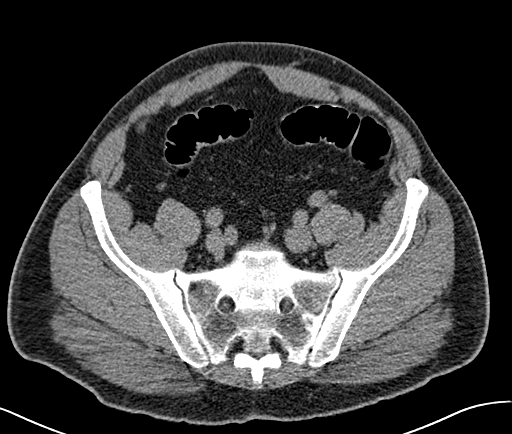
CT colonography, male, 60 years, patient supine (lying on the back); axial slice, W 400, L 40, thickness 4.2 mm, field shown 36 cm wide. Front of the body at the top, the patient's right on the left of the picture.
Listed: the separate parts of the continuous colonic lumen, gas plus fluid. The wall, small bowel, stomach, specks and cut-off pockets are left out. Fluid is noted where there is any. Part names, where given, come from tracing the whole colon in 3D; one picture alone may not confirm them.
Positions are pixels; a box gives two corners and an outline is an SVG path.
Level: about 7 cm below the top of the iliac crests. Colon lumen: 4 pieces.
1. Colon, on the patient's right: x1=166 y1=144 x2=189 y2=162; 1.0 cm wide.
2. Colon, on the patient's right: outline M220 106L229 107L235 117L241 111L247 112L245 129L238 134L231 131L226 136L218 133L213 140L195 139L193 148L186 147L169 137L172 128L184 117L193 116L200 124V111L214 110Z; 1.8 cm wide.
3. Colon, on the patient's left: x1=282 y1=106 x2=357 y2=145; 2.1 cm wide.
4. Colon, on the patient's left: outline M365 118L371 119L376 126L385 131L388 146L384 152L374 154L368 159L362 160L358 154H354L353 147Z; 2.1 cm wide.
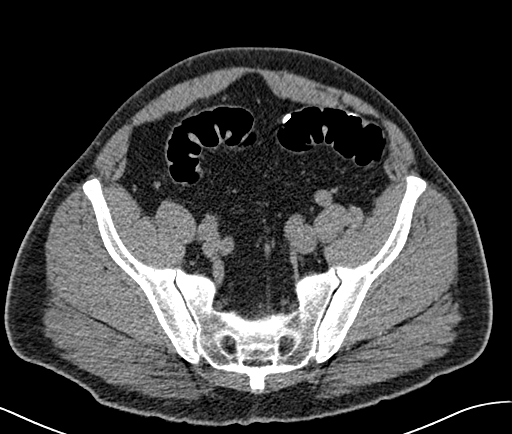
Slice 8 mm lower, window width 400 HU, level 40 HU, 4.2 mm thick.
3 separate pieces of colon lumen.
1. Colon, on the patient's right: outline M176 128L182 131L191 144H194L199 148L197 153L190 150L185 153L189 159L195 160L196 163L192 169L193 175L183 180H177L173 176L171 167L174 166L176 162L169 158L170 141L173 138Z; 1.4 cm wide.
2. Colon, near the midline: outline M218 109H238L249 114L251 118L250 126L235 143H229L234 136L232 129L227 126L222 135L220 125L214 118L211 121V126L217 140L215 144L211 145L203 143L200 137L184 124V122L201 114L208 113L212 116Z; 1.6 cm wide.
3. Colon, on the patient's left: outline M313 108L321 115L325 110H331L358 118L360 132L369 126L378 128L381 142L378 152L365 163H359L356 153L346 155L335 147L334 139L329 142L326 140L330 128L325 121L319 127L320 141L309 131V140L305 139L301 143L302 148L294 149L283 144L280 133L287 130V122L294 114Z; 1.9 cm wide; gas, with bright residue at its wall.
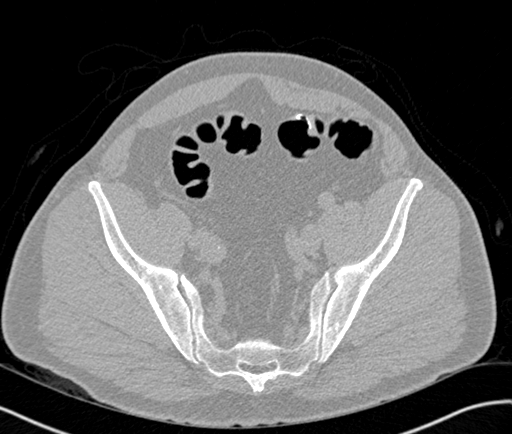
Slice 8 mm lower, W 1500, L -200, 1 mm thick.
Colon lumen: 6 pieces.
1. Colon, on the patient's right: outline M174 151L184 154L197 155V158L186 163L188 168L192 169L201 163L208 168V175L204 180L207 187L202 196H191L187 194V189L200 184L204 180L202 178H193L184 184L179 182L173 164Z; 1.1 cm wide.
2. Colon, on the patient's right: x1=177 y1=137 x2=196 y2=149; 0.7 cm wide.
3. Colon, on the patient's right: x1=197 y1=124 x2=215 y2=141; 1.1 cm wide.
4. Colon, near the midline: outline M235 116L242 119L240 121V127L242 130H245L250 124L257 126L260 130V141L251 152L248 153L246 148H240L235 152H231L226 148L228 141L222 136L230 126L232 118Z; 1.4 cm wide.
5. Colon, on the patient's left: outline M301 120L305 121L307 125L306 134L309 137L317 138L318 144L315 147H308L305 149L301 156H295L282 144L278 131L280 126L285 122Z; 1.9 cm wide; gas-filled; some tagged residue lies along the wall.
6. Colon, on the patient's left: x1=329 y1=120 x2=371 y2=157; 2.1 cm wide.